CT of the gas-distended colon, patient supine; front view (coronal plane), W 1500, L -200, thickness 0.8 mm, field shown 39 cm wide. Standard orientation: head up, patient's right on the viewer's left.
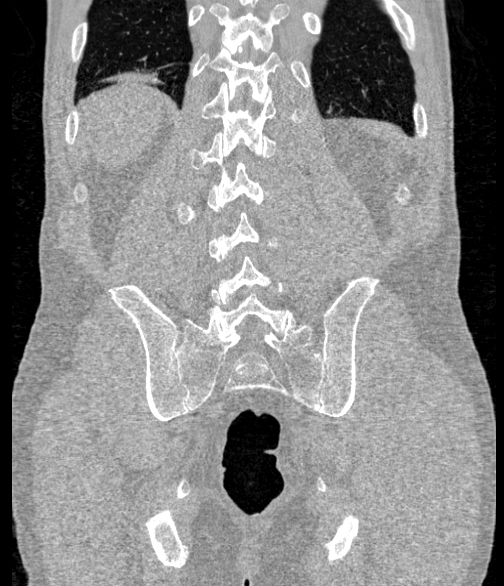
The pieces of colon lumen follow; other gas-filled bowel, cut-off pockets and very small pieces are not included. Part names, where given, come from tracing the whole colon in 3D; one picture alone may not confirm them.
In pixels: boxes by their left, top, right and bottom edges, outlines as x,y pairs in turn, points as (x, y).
Colon lumen: one piece.
Colon, near the midline, at (l=222, t=411, r=283, b=513): 4.2 cm wide, filled with gas.